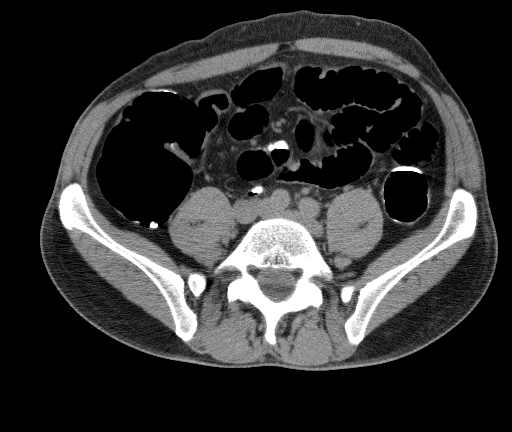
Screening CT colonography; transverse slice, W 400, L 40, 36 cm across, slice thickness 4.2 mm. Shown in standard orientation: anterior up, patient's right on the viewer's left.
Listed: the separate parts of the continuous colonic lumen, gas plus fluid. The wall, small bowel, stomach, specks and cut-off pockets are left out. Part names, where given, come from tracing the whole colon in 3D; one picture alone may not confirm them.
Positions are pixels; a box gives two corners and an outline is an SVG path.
Position: prone (face down), as the fluid layers on the anterior side.
Level: about 3 cm below the top of the iliac crests. The open lumen of the colon shows in 3 places.
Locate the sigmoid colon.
Near the midline, outline M278 143H283L286 146L284 149L285 154L282 157L277 150V159H275L272 151L267 154L266 153L265 156L270 165L267 172L263 175H248L244 173L241 163L245 156L252 154L253 149H262Z, 1.6 cm wide, 25% of it is fluid, contrast-tagged, about 450 HU, fluid at x1=252 y1=143 x2=286 y2=155.
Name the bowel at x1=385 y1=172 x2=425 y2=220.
Sigmoid-descending junction, 2.6 cm wide, gas, with bright residue at its wall.
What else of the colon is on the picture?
Cecum near the ascending colon, on the patient's right, x1=98 y1=93 x2=203 y2=219, 5.0 cm wide, no fluid.